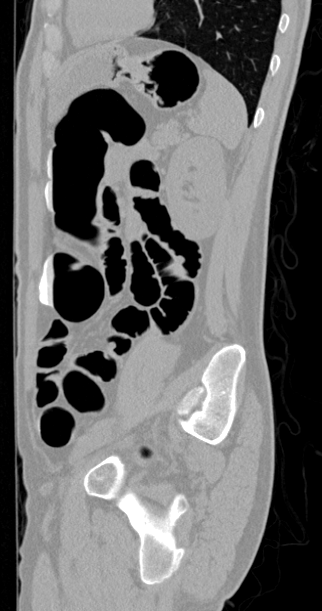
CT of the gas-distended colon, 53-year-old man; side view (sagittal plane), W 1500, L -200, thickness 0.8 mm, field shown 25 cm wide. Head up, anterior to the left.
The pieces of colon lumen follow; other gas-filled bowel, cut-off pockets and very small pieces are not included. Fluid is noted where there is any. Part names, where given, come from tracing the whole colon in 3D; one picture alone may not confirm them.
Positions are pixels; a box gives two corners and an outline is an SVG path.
The fluid lies against the anterior wall of the bowel, so the patient is prone.
The plane lies 6 cm left of the midline. The open lumen of the colon shows in 4 places.
Transverse colon at x1=38 y1=253 x2=103 y2=321: 3.8 cm wide, fluid fills about 20%, tagged (590 HU), up to 13 mm deep, fluid at x1=38 y1=255 x2=54 y2=304. Sigmoid colon at x1=41 y1=407 x2=73 y2=446: 2.4 cm wide. Transverse colon at outline M97 89L118 93L142 119L144 130L132 144L114 140L106 130H98L107 145L94 197L95 212L90 220L96 234L81 238L57 226L56 212L47 208V157L57 145L56 127L71 103Z: 4.3 cm wide, fluid fills about 5%, contrast-tagged, about 340 HU, up to 8 mm deep, fluid at x1=44 y1=152 x2=53 y2=210. Sigmoid colon at x1=63 y1=372 x2=103 y2=411: 2.4 cm wide.